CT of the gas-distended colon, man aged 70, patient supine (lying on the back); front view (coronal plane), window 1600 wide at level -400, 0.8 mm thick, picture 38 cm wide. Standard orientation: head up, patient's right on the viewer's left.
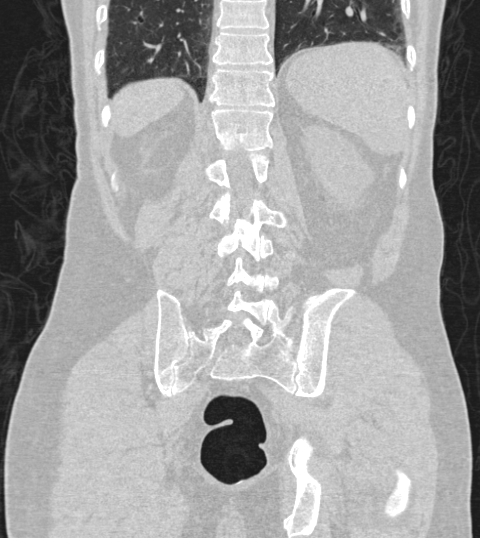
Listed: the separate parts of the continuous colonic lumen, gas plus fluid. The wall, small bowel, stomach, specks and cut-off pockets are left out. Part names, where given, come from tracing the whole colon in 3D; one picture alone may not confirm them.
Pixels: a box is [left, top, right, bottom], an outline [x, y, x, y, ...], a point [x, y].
Colon lumen: one piece.
1. Loop of colon, near the midline: [201, 397, 265, 483]; 4.3 cm wide; gas only.